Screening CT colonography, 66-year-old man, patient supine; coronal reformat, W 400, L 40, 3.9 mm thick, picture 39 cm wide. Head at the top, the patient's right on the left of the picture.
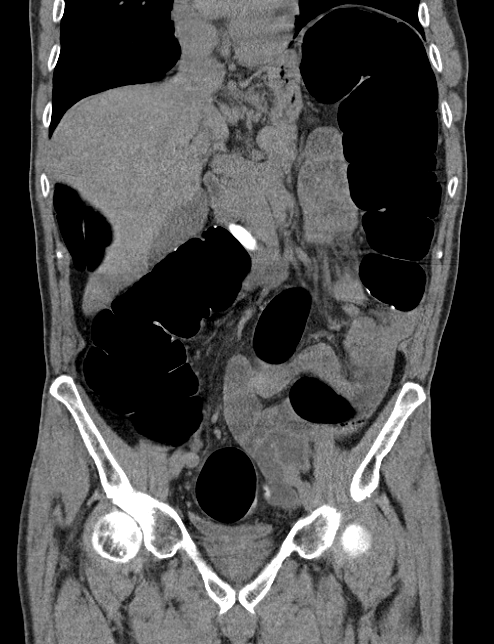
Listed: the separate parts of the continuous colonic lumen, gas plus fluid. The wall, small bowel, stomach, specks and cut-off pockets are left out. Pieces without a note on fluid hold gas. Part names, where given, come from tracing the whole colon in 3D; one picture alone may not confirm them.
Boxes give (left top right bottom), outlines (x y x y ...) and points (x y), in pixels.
7 separate pieces of colon lumen.
| Part | Side | Place | Width | Content |
| --- | --- | --- | --- | --- |
| colonic loop | on the patient's right | outline (56 190 66 192 67 194 69 192 78 204 84 255 84 265 82 266 79 266 75 262 75 258 61 230 57 216 59 213 55 207) | 1.7 cm | gas |
| colonic loop | on the patient's right | outline (217 228 228 232 248 258 246 269 237 276 239 286 232 300 220 308 208 306 208 314 197 320 198 327 189 336 172 332 156 318 150 320 169 337 168 344 178 341 184 351 184 361 164 375 187 366 196 381 194 392 183 397 198 399 198 423 181 442 171 444 179 440 143 431 134 418 138 411 124 411 107 403 103 398 110 392 101 393 90 385 85 363 94 348 110 355 95 342 97 318 105 311 115 316 113 303 188 242 198 240 210 249 204 234) | 5.2 cm | gas, with bright residue at its wall |
| colonic loop | on the patient's right | (86 222 105 266) | 1.4 cm | gas |
| colonic loop | near the midline | (197 448 253 520) | 4.3 cm | gas |
| colonic loop | on the patient's left | (255 291 306 361) | 3.4 cm | gas |
| colonic loop | on the patient's left | outline (340 9 384 17 397 26 407 27 421 43 433 76 436 96 432 111 436 126 434 150 430 154 434 164 424 171 433 173 434 180 424 186 437 183 439 197 435 214 422 216 431 221 432 232 425 253 416 259 397 256 371 244 364 216 369 212 381 214 389 208 361 208 351 193 348 170 353 162 344 152 345 132 340 126 339 110 342 102 372 75 361 73 349 90 335 100 324 101 309 90 302 74 307 35 323 18) | 7.2 cm | gas |
| colonic loop | on the patient's left | (360 257 423 308) | 3.4 cm | gas |